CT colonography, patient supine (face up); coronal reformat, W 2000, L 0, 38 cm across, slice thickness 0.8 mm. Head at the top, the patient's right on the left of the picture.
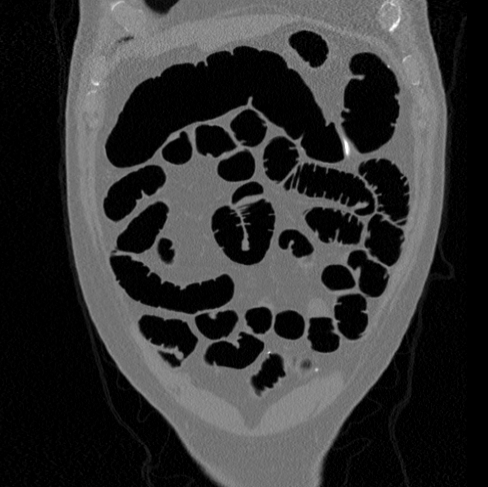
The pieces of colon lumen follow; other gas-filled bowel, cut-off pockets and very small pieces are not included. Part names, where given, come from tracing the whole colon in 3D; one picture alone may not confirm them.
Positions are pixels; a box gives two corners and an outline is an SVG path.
The open lumen of the colon shows in 3 places.
1. Transverse colon, across the midline: outline M242 46L277 54L286 68L299 76L319 108L324 126L333 124L342 159L328 162L307 155L301 143L304 134L293 138L255 107L253 96L249 95L244 104L170 132L143 162L116 166L110 161L107 141L136 87L160 77L173 65L189 63L195 68L203 62L207 67L210 55L222 51L233 55L234 49Z; 4.5 cm wide; gas, with bright residue at its wall.
2. Sigmoid colon, near the midline: outline M270 355H276L279 357L284 374L283 376H280L279 374L276 378V381L271 383V387L264 385L262 389H258L253 383V377L257 376L259 371L262 369L263 363L270 358Z; 1.5 cm wide; filled with gas.
3. Transverse colon, on the patient's left: x1=342 y1=53 x2=398 y2=152; 3.6 cm wide; filled with gas.